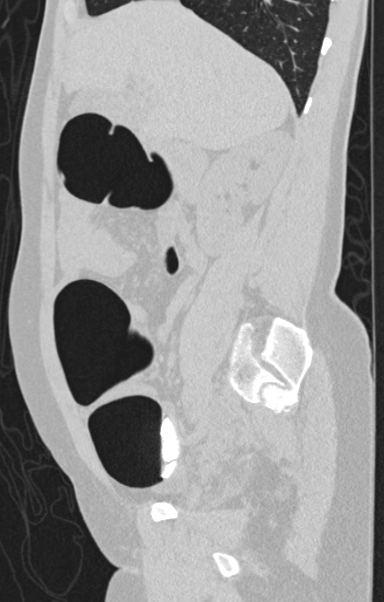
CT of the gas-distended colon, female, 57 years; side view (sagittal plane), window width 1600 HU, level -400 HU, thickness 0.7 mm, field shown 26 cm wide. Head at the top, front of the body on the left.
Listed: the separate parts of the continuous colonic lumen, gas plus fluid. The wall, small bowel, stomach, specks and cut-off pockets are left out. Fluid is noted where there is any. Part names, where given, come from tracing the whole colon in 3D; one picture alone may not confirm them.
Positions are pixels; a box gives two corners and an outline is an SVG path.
Patient supine (lying on the back): fluid settles along the posterior wall.
The plane lies 4 cm right of the midline. 3 separate pieces of colon lumen.
1. Ascending colon: x1=54 y1=280 x2=152 y2=404; 5.0 cm wide.
2. Transverse colon running into the hepatic flexure: x1=58 y1=114 x2=171 y2=209; 4.4 cm wide.
3. Cecum: x1=89 y1=396 x2=179 y2=486; 5.3 cm wide; 15% of it is fluid, tagged bright, near 1060 HU, up to 14 mm deep, fluid at x1=159 y1=408 x2=179 y2=477.